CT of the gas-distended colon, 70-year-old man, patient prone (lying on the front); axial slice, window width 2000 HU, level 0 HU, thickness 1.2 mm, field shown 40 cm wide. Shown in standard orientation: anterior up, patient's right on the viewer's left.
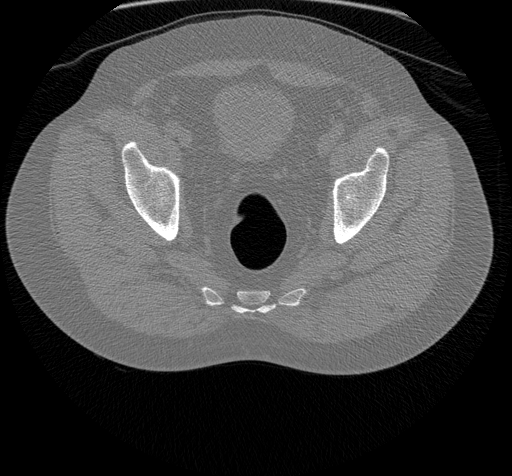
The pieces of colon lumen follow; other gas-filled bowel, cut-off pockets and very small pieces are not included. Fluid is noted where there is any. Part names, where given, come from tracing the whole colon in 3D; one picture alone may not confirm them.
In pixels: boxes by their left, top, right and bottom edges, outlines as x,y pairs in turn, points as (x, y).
Level: about 10 cm below the iliac crests. One piece of colon lumen.
1. Rectum, near the midline: (l=231, t=195, r=285, b=268); 3.9 cm wide.